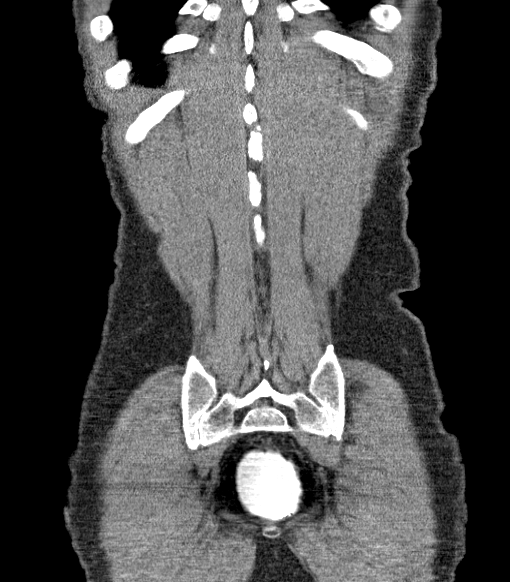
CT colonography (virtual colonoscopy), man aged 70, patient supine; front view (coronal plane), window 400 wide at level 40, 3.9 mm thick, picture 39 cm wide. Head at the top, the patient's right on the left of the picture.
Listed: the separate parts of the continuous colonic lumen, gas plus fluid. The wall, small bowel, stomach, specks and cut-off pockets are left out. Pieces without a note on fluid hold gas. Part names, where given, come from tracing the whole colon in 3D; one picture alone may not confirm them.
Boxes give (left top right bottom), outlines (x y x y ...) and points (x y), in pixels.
The open lumen of the colon shows in one place.
Rectum, near the midline, at (235 450 301 520): 4.9 cm wide, filled with fluid, tagged bright, near 650 HU.